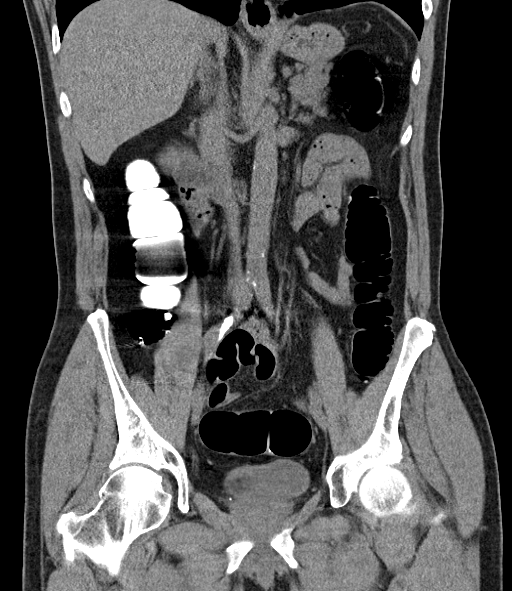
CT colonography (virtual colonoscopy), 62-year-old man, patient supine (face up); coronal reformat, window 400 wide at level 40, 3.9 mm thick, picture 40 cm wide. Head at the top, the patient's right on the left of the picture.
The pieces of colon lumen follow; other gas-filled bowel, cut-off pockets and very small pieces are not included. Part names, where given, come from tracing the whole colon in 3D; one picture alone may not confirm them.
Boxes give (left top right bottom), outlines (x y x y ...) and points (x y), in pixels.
The open lumen of the colon shows in 7 places.
Ascending colon near the cecum, on the patient's right, at (126 161 187 307): 4.0 cm wide, filled with fluid, tagged bright, near 1130 HU. Cecum, on the patient's right, at (130 310 171 342): 2.1 cm wide, gas-filled; some tagged residue lies along the wall. Sigmoid colon, near the midline, at (200 413 268 453): 2.9 cm wide, no fluid. Sigmoid colon, on the patient's left, at (270 411 310 455): 3.0 cm wide, gas only. Descending colon running into the splenic flexure, on the patient's left, at (341 53 383 128): 3.2 cm wide, part gas, part fluid. Descending colon, on the patient's left, at outline (360 188 371 189 372 198 377 200 373 205 384 210 382 216 386 218 389 249 378 252 376 257 387 255 381 260 391 261 385 274 379 272 374 277 377 280 386 279 379 285 383 288 376 290 373 298 368 300 357 298 358 288 377 284 374 280 359 279 355 272 357 265 365 264 368 260 361 258 354 261 346 250 346 243 352 240 346 236 352 210 350 205): 3.1 cm wide, a trace of fluid. Junction of the sigmoid and descending colon, on the patient's left, at (353 303 392 374): 2.5 cm wide, no fluid.